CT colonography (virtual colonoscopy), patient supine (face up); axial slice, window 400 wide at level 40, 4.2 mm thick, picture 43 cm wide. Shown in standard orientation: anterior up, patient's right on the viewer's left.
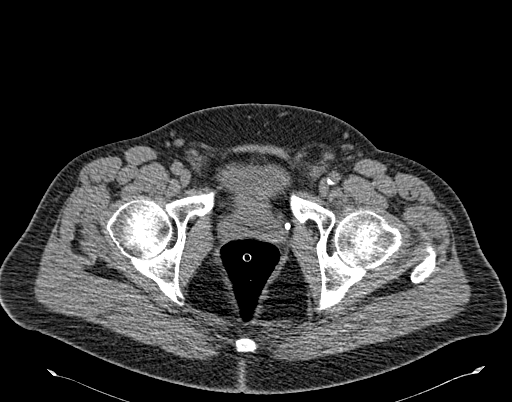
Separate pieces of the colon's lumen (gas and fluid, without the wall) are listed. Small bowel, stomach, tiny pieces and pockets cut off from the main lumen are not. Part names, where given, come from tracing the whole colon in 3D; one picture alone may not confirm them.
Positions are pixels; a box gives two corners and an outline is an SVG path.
The slice lies about 16 cm below the iliac crests. One piece of colon lumen.
1. Rectum, near the midline: outline M244 241L267 244L274 247L278 254L276 262L254 298L248 315H245L236 293L235 281L231 278L222 253L224 246Z; 3.7 cm wide; gas-filled, no fluid.